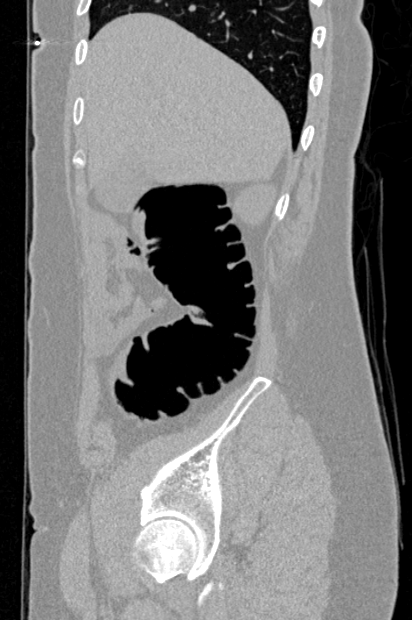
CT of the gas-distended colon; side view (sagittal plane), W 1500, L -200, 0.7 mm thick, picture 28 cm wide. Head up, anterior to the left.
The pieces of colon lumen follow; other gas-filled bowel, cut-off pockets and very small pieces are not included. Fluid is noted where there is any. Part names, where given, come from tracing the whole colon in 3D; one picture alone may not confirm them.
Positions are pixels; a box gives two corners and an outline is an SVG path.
Position: prone (lying on the front), as the fluid layers on the anterior side.
The plane lies 8 cm right of the midline. One piece of colon lumen.
1. Colon: outline M191 185L217 186L225 194V203L216 206L229 208L230 218L213 230L232 225L239 231V240L225 244L241 243L244 255L225 265L228 270L242 262L250 266L251 279L243 286L254 291L252 303L245 304L254 307V333H233L251 342L231 379L217 375L219 388L210 393L197 382V397L178 385L175 390L188 402L184 410L170 415L158 408L157 418L150 419L125 410L116 389L111 394L106 389L110 380L115 386L117 380L135 384L127 371L134 338L147 352L153 330L185 315L194 325H214L200 306L181 304L154 274L149 255L160 248L161 237L137 235L134 226L147 218L137 205L153 188Z; 4.7 cm wide; a little fluid, not tagged, about 40 HU, up to 9 mm deep, fluid at x1=134 y1=220 x2=146 y2=239 and x1=106 y1=380 x2=114 y2=394.